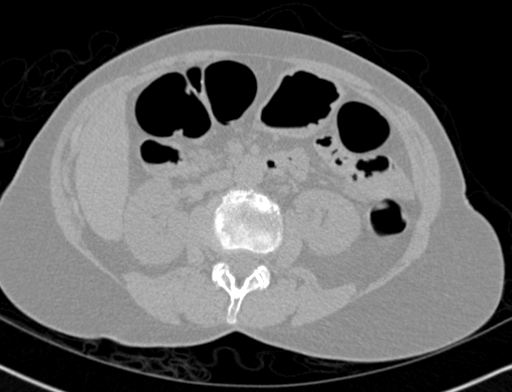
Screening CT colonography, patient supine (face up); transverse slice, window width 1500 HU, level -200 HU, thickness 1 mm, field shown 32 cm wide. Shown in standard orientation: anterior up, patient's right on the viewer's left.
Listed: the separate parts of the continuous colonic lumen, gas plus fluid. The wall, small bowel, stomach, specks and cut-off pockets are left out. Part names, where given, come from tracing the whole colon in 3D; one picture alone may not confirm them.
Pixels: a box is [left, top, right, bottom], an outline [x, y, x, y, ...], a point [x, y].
The slice lies about 6 cm above the iliac crests. Colon lumen: 5 pieces.
Transverse colon, on the patient's right, at [136, 73, 210, 137]: 3.2 cm wide, gas-filled, no fluid. Transverse colon, on the patient's right, at [187, 68, 200, 91]: 0.8 cm wide, filled with gas. Transverse colon, near the midline, at [205, 61, 256, 123]: 3.1 cm wide, gas-filled, no fluid. Transverse colon near the splenic flexure, on the patient's left, at [338, 102, 388, 151]: 2.8 cm wide, gas-filled, no fluid. Descending colon, on the patient's left, at [371, 201, 404, 233]: 1.6 cm wide, gas-filled, no fluid.
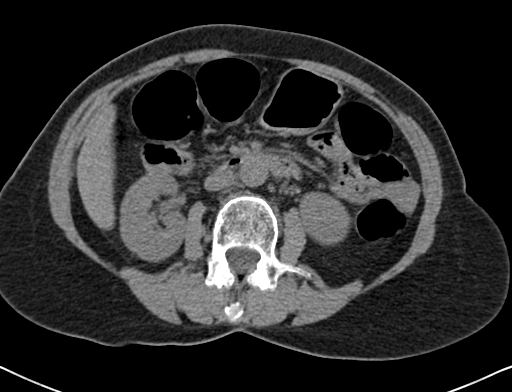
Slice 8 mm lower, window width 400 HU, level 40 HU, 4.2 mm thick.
The open lumen of the colon shows in 4 places.
Transverse colon, on the patient's right, at [134, 72, 195, 138]: 3.1 cm wide, no fluid. Transverse colon, near the midline, at [198, 60, 257, 119]: 3.1 cm wide, gas-filled, no fluid. Transverse colon near the splenic flexure, on the patient's left, at [341, 104, 390, 152]: 2.5 cm wide, gas only. Descending colon, on the patient's left, at [358, 201, 394, 238]: 1.9 cm wide, gas-filled, no fluid.
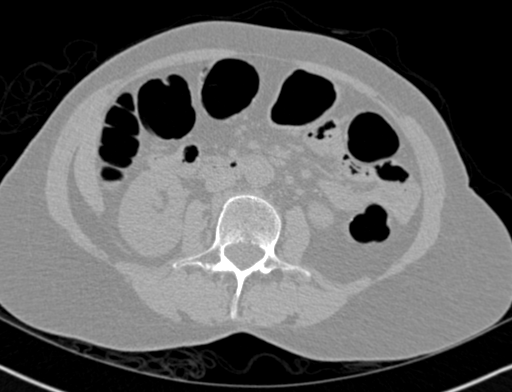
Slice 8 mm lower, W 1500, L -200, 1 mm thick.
6 separate pieces of colon lumen.
Right colic (hepatic) flexure, on the patient's right, at [99, 94, 138, 166]: 2.0 cm wide, gas only. Right colic (hepatic) flexure, on the patient's right, at [100, 168, 124, 194]: 1.1 cm wide, part gas, part fluid. Transverse colon near the right colic (hepatic) flexure, on the patient's right, at [138, 75, 194, 138]: 3.0 cm wide, no fluid. Transverse colon, near the midline, at [202, 59, 258, 118]: 3.1 cm wide, no fluid. Transverse colon, on the patient's left, at [348, 113, 398, 161]: 2.7 cm wide, filled with gas. Descending colon, on the patient's left, at [350, 205, 388, 241]: 1.7 cm wide, no fluid.